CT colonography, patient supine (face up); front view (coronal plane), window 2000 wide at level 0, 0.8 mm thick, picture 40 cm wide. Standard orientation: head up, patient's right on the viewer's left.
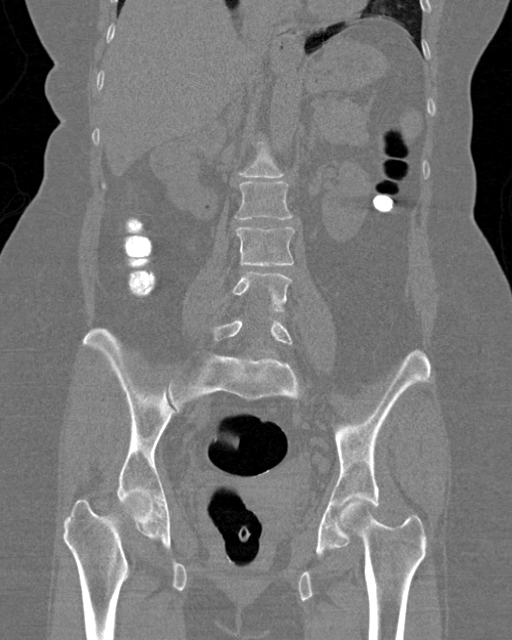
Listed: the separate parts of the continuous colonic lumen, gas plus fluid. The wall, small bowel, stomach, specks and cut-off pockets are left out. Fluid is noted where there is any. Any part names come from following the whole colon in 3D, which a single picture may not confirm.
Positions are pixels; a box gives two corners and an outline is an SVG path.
Colon lumen: 7 pieces.
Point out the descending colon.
On the patient's left, x1=377 y1=181 x2=397 y2=194, 1.0 cm wide, gas-filled; some tagged residue lies along the wall; on the patient's left, x1=385 y1=160 x2=406 y2=178, 1.4 cm wide; on the patient's left, x1=386 y1=132 x2=406 y2=157, 1.4 cm wide.
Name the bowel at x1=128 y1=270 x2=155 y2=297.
Ascending colon, 2.0 cm wide, filled with fluid, contrast-tagged, about 910 HU.
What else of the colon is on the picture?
Ascending colon, on the patient's right, x1=124 y1=218 x2=151 y2=267, 2.0 cm wide, filled with fluid, tagged (1370 HU).
Upper rectum or lowest sigmoid colon, near the midline, x1=209 y1=416 x2=286 y2=475, 3.6 cm wide.
Rectum, near the midline, outline M221 492L238 497L244 508L250 511L260 524L257 551L248 561L239 563L229 556L223 535L210 515L211 501L216 493Z, 3.0 cm wide, gas, with bright residue at its wall.